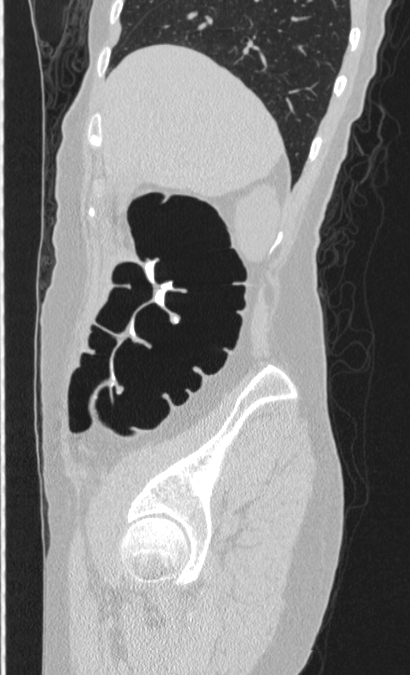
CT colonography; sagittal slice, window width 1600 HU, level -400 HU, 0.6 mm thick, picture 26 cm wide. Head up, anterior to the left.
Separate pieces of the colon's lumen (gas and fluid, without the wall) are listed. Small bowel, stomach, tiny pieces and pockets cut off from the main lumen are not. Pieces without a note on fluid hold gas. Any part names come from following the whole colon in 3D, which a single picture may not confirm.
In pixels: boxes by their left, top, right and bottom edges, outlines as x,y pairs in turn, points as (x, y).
The fluid lies against the anterior wall of the bowel, so the patient is prone (face down).
The plane lies 8 cm right of the midline. One piece of colon lumen.
Colon at outline (149,193,161,194,161,204,184,196,215,210,245,270,244,280,231,283,244,286,244,305,235,310,241,322,234,345,221,349,223,364,209,374,193,365,198,388,185,388,187,398,177,405,164,391,160,396,168,412,158,424,131,425,131,434,124,435,102,421,96,407,104,387,112,405,113,387,118,396,125,389,115,374,116,351,127,339,152,348,135,330,136,315,147,305,165,311,172,325,181,319,156,302,161,285,173,280,149,279,146,265,160,258,139,257,128,221,131,203): 4.7 cm wide, under 5% fluid, tagged bright, near 1310 HU, fluid at (l=146, t=262, r=156, b=280) and (l=155, t=283, r=174, b=305).